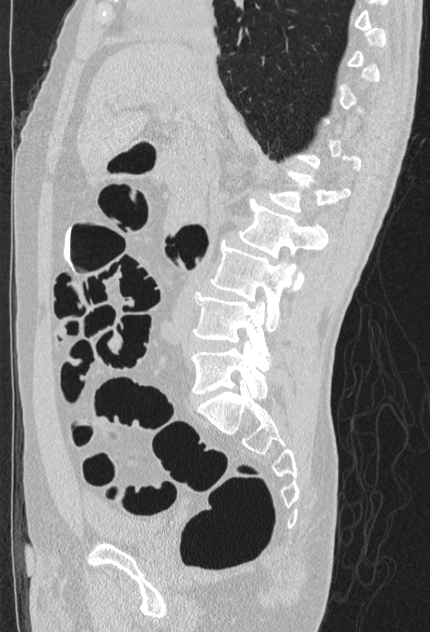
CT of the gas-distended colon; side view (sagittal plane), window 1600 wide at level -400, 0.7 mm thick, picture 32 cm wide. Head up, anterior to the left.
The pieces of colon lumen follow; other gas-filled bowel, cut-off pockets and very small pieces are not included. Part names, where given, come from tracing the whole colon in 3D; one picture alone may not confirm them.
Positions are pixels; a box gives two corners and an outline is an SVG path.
Patient prone (face down): fluid settles along the front wall.
The plane lies 2 cm right of the midline. Colon lumen: 4 pieces.
| Part | Place | Width | Content |
| --- | --- | --- | --- |
| transverse colon | x1=65 y1=224 x2=124 y2=270 | 3.2 cm | 10% of it is fluid, tagged bright, near 890 HU, up to 7 mm deep, fluid at x1=65 y1=226 x2=74 y2=265 |
| sigmoid colon | x1=95 y1=377 x2=172 y2=428 | 2.7 cm | gas only |
| sigmoid colon near the rectum | outline M175 422H183L195 431L197 443L204 444V452L213 450L226 457L222 474L202 491L193 489L186 480L173 478L171 471L163 466L153 449L156 435Z | 3.1 cm | gas only |
| rectum | x1=180 y1=478 x2=274 y2=568 | 4.9 cm | gas-filled, no fluid |